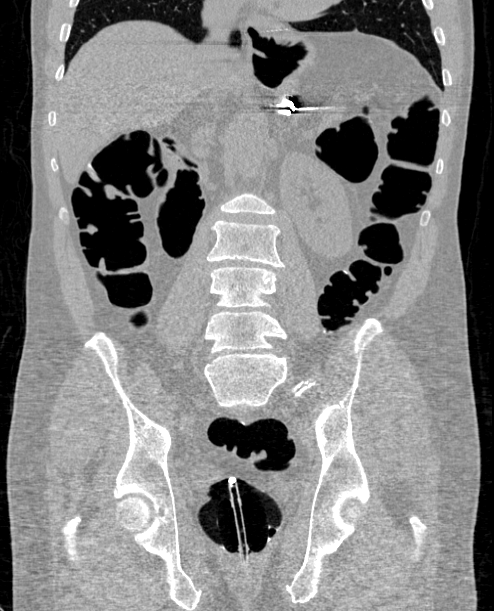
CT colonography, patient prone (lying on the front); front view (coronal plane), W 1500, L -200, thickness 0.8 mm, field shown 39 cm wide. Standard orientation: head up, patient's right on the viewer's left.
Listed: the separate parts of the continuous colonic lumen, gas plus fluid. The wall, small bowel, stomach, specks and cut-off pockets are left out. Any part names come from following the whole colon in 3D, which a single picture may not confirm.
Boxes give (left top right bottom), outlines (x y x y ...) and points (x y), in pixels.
Colon lumen: 11 pieces.
1. Loop of colon, on the patient's right: outline (137 131 148 134 149 156 155 156 154 139 158 144 161 167 154 172 151 163 144 171 152 189 144 197 129 183 127 193 111 183 102 189 108 200 135 202 136 210 125 214 139 215 128 222 142 224 137 241 145 257 113 270 101 256 94 266 80 233 99 229 90 222 79 226 73 191 78 187 91 198 91 189 79 182 82 174 100 183 94 158); 3.5 cm wide; gas only.
2. Loop of colon, on the patient's right: (98 273 151 307); 2.6 cm wide; filled with gas.
3. Loop of colon, on the patient's right: (132 314 145 324); 0.7 cm wide; gas-filled, no fluid.
4. Loop of colon, on the patient's right: (157 169 166 185); 0.7 cm wide; gas-filled, no fluid.
5. Loop of colon, near the midline: outline (219 474 235 476 261 490 273 498 280 509 282 520 279 527 272 535 267 534 260 550 251 550 247 542 242 499 237 485 233 487 240 529 232 491 228 498 237 551 229 551 202 528 200 509 212 497 209 494 213 489 211 486 225 479 211 479); 2.9 cm wide; 5% of it is fluid, contrast-tagged, about 220 HU, fluid at (211 474 240 497).
6. Loop of colon, across the midline: outline (223 418 226 421 236 421 245 427 263 420 280 422 287 431 286 439 291 440 294 446 294 453 285 464 287 466 278 470 258 468 255 464 267 458 268 454 264 448 257 452 253 449 244 458 237 453 238 447 235 444 228 449 225 443 218 445 211 441 208 429 214 421); 2.4 cm wide; no fluid.
7. Loop of colon, on the patient's left: (316 117 377 181); 3.8 cm wide; no fluid.
8. Loop of colon, on the patient's left: outline (359 260 379 268 379 279 375 281 377 289 375 292 370 289 365 291 367 299 362 303 353 298 351 304 357 307 357 310 352 316 343 317 349 321 340 324 336 329 327 329 322 320 330 319 331 316 319 313 319 299 325 293 325 287 333 285 331 276 339 271 352 281 356 281 350 266); 2.3 cm wide; no fluid.
9. Loop of colon, on the patient's left: (359 223 402 263); 2.5 cm wide; filled with gas.
10. Loop of colon, on the patient's left: (371 166 430 217); 3.1 cm wide; gas-filled, no fluid.
11. Loop of colon, on the patient's left: (388 98 438 165); 3.2 cm wide; no fluid.